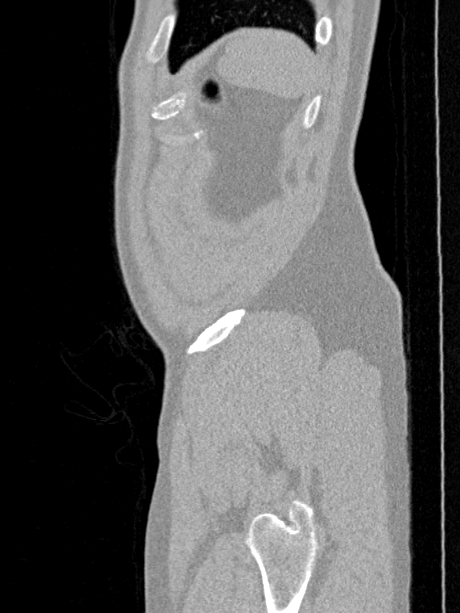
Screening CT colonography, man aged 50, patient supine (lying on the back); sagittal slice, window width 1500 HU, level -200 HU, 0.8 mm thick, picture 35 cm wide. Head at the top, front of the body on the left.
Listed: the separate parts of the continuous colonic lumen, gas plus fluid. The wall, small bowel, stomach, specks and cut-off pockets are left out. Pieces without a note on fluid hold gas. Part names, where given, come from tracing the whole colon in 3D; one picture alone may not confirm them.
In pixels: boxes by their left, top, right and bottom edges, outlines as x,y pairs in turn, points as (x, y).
The plane lies 15 cm left of the midline. Colon lumen: one piece.
Descending colon running into the splenic flexure at (l=205, t=81, r=216, b=96): 0.8 cm wide.